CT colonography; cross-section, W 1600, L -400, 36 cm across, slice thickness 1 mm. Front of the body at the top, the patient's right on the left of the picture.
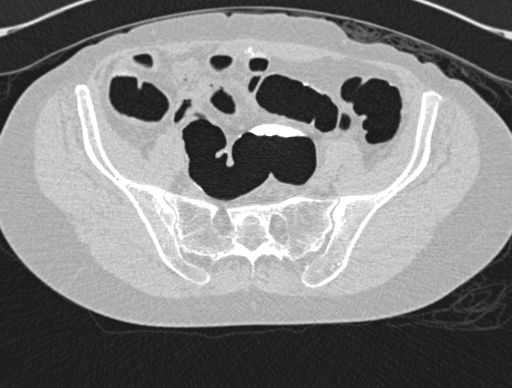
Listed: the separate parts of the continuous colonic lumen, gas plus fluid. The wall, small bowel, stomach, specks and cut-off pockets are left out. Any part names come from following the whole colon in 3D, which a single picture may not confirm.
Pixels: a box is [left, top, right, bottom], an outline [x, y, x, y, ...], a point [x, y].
Patient prone (lying on the front): fluid settles along the anterior wall.
Height: about 7 cm below the iliac crests. Colon lumen: 5 pieces.
1. Cecum, on the patient's right: [110, 71, 167, 120]; 2.2 cm wide; about 5% fluid, up to 4 mm deep, fluid at [116, 71, 130, 76].
2. Sigmoid colon, across the midline: [183, 119, 315, 199]; 3.5 cm wide; fluid fills about 5%, tagged bright, near 1190 HU, up to 9 mm deep, fluid at [251, 125, 304, 137].
3. Transverse colon, on the patient's left: outline [272, 75, 297, 81, 329, 98, 337, 110, 334, 127, 322, 131, 315, 126, 314, 117, 307, 122, 269, 111, 261, 106, 256, 98, 257, 92, 263, 81]; 2.6 cm wide; filled with gas.
4. Transverse colon, on the patient's left: [340, 115, 349, 128]; 0.6 cm wide; gas only.
5. Sigmoid colon, on the patient's left: outline [356, 77, 360, 79, 360, 86, 371, 79, 377, 79, 397, 89, 401, 105, 399, 121, 390, 138, 369, 142, 366, 138, 368, 130, 363, 127, 367, 115, 358, 114, 353, 107, 354, 103, 343, 98, 342, 86, 346, 81]; 2.7 cm wide; gas-filled, no fluid.
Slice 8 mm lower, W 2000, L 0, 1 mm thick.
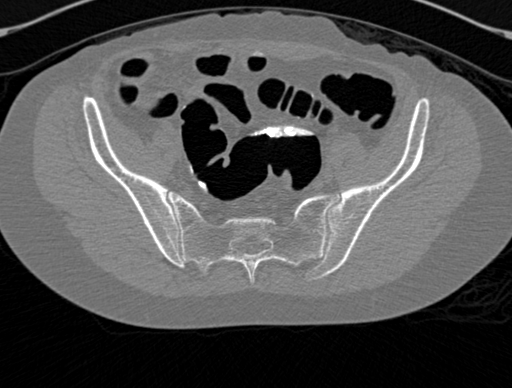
7 separate pieces of colon lumen.
1. Cecum, on the patient's right: [121, 87, 136, 102]; 1.0 cm wide; filled with gas.
2. Sigmoid colon, across the midline: outline [199, 99, 210, 105, 216, 116, 217, 121, 211, 122, 208, 129, 221, 131, 226, 140, 224, 149, 213, 155, 206, 167, 222, 158, 221, 166, 226, 168, 236, 143, 253, 137, 255, 132, 292, 126, 311, 132, 317, 139, 317, 173, 296, 189, 290, 170, 286, 167, 277, 175, 269, 162, 266, 176, 244, 194, 230, 199, 215, 196, 194, 171, 182, 136, 185, 120, 181, 113]; 3.0 cm wide; 5% of it is fluid, tagged (1040 HU), up to 9 mm deep, fluid at [254, 126, 312, 138].
3. Transverse colon, near the midline: [258, 79, 284, 107]; 1.6 cm wide; gas-filled, no fluid.
4. Transverse colon, near the midline: [281, 87, 292, 109]; 0.4 cm wide; gas-filled, no fluid.
5. Transverse colon, on the patient's left: [290, 91, 311, 116]; 1.2 cm wide; no fluid.
6. Transverse colon, on the patient's left: [320, 109, 331, 123]; 0.7 cm wide; filled with gas.
7. Sigmoid colon, on the patient's left: outline [354, 74, 382, 80, 391, 87, 393, 104, 387, 119, 380, 127, 374, 128, 373, 125, 382, 117, 381, 113, 376, 112, 363, 120, 359, 118, 361, 112, 359, 109, 354, 109, 352, 114, 349, 114, 322, 91, 322, 81, 328, 76, 339, 75, 342, 79, 348, 80]; 2.5 cm wide; filled with gas.
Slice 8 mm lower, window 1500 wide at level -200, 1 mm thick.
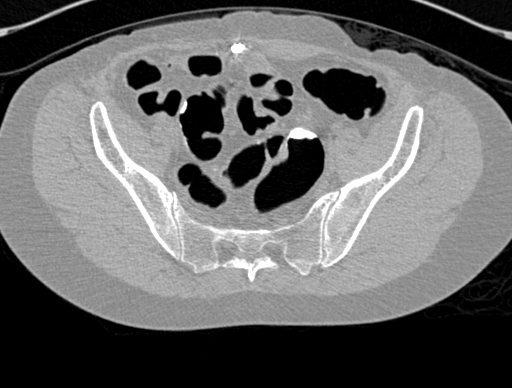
The open lumen of the colon shows in 6 places.
1. Sigmoid colon, on the patient's right: outline [187, 164, 196, 166, 200, 171, 200, 174, 205, 176, 215, 188, 221, 191, 224, 199, 216, 206, 211, 206, 208, 203, 198, 201, 192, 197, 189, 189, 191, 183, 184, 184, 180, 180, 179, 171]; 1.6 cm wide; no fluid.
2. Sigmoid colon, on the patient's right: [180, 91, 223, 159]; 2.4 cm wide; gas, with bright residue at its wall.
3. Sigmoid colon, near the midline: outline [262, 144, 264, 160, 259, 172, 257, 175, 249, 178, 241, 185, 235, 185, 228, 174, 231, 162, 235, 156, 243, 150]; 1.9 cm wide; gas only.
4. Sigmoid colon near the rectum, on the patient's left: outline [298, 128, 314, 134, 318, 139, 323, 151, 321, 172, 298, 197, 261, 210, 255, 202, 256, 189, 273, 167, 286, 162, 289, 157, 289, 134]; 2.6 cm wide; about 10% fluid, contrast-tagged, about 1750 HU, up to 9 mm deep, fluid at [289, 128, 315, 140].
5. Sigmoid colon, near the midline: [267, 136, 282, 156]; 0.8 cm wide; gas-filled, no fluid.
6. Sigmoid colon, on the patient's left: outline [331, 69, 342, 69, 372, 77, 375, 80, 374, 86, 381, 88, 384, 94, 378, 110, 371, 114, 372, 108, 367, 106, 362, 110, 361, 117, 352, 118, 345, 112, 336, 112, 319, 96, 313, 95, 305, 88, 303, 81, 308, 73, 316, 70, 325, 74]; 2.9 cm wide; filled with gas.